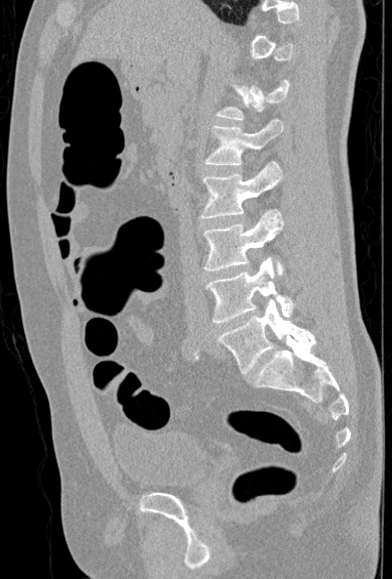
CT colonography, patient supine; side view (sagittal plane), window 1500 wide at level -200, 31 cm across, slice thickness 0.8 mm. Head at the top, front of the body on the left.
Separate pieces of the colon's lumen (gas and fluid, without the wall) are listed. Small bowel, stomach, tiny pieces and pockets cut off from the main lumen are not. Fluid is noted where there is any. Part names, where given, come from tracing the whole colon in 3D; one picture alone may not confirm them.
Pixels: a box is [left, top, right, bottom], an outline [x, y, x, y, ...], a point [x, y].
The plane lies 2 cm right of the midline. Colon lumen: 7 pieces.
| Part | Place | Width |
| --- | --- | --- |
| transverse colon | [59, 63, 123, 187] | 4.6 cm |
| cecum | outline [137, 217, 149, 217, 161, 228, 162, 245, 154, 251, 163, 259, 154, 271, 161, 283, 152, 291, 134, 287, 115, 314, 93, 311, 82, 297, 81, 280, 87, 262, 110, 251, 121, 226] | 4.0 cm |
| sigmoid colon | [85, 318, 116, 355] | 2.5 cm |
| sigmoid colon | outline [108, 361, 113, 362, 123, 368, 102, 387, 99, 387, 94, 382, 94, 368, 99, 363] | 1.5 cm |
| sigmoid colon | outline [129, 373, 134, 374, 140, 382, 140, 385, 132, 392, 131, 397, 136, 397, 140, 392, 146, 390, 150, 395, 162, 399, 167, 404, 168, 418, 160, 427, 146, 428, 133, 421, 127, 416, 123, 405, 118, 401, 120, 384] | 2.5 cm |
| upper rectum or lowest sigmoid colon | outline [240, 411, 266, 412, 280, 417, 296, 433, 300, 444, 299, 449, 290, 451, 279, 443, 265, 442, 236, 429, 228, 420, 232, 413] | 2.3 cm |
| rectum | [233, 467, 294, 501] | 2.1 cm |